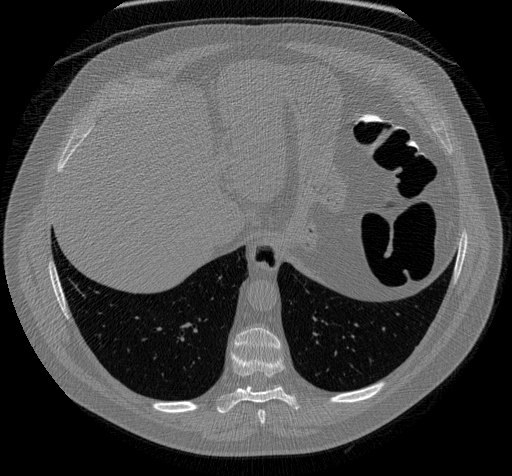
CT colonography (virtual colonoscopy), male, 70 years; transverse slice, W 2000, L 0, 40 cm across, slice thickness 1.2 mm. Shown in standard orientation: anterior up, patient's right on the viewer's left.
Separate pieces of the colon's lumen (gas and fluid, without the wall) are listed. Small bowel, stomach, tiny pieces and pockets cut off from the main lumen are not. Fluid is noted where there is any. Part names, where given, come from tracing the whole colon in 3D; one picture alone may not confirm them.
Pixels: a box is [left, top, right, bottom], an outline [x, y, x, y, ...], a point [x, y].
The fluid lies against the anterior wall of the bowel, so the patient is prone.
The slice lies about 22 cm above the iliac crests. The open lumen of the colon shows in 3 places.
1. Transverse colon near the left colic (splenic) flexure, on the patient's left: outline [365, 115, 377, 116, 383, 120, 383, 123, 385, 125, 390, 125, 388, 127, 383, 126, 376, 137, 368, 143, 365, 143, 364, 140, 363, 142, 359, 141, 354, 133, 354, 127, 357, 125, 357, 120]; 1.9 cm wide; fluid fills about 30%, tagged (900 HU), up to 8 mm deep, fluid at [357, 115, 383, 124].
2. Descending colon near the left colic (splenic) flexure, on the patient's left: [362, 203, 435, 285]; 3.1 cm wide.
3. Left colic (splenic) flexure, on the patient's left: outline [398, 130, 404, 130, 408, 134, 408, 139, 404, 143, 408, 147, 415, 148, 413, 155, 423, 156, 436, 170, 434, 177, 416, 195, 410, 197, 401, 194, 398, 187, 401, 179, 396, 175, 403, 171, 402, 166, 388, 169, 374, 159, 376, 150]; 2.3 cm wide; gas, with bright residue at its wall.